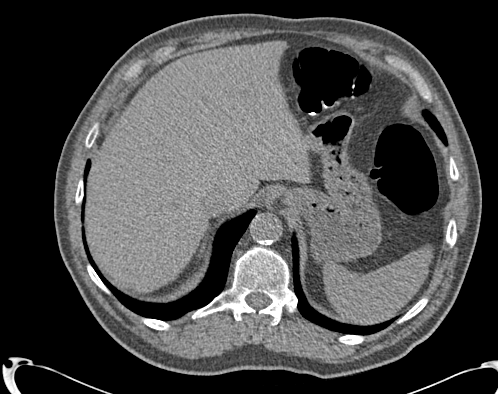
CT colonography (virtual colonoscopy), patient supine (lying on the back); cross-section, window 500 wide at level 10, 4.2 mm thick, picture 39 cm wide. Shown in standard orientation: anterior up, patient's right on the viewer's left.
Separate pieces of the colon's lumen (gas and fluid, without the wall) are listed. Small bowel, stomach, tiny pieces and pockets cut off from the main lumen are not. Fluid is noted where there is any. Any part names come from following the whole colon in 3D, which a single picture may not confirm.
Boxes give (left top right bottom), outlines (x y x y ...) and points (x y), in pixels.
Height: about 14 cm above the iliac crests. 3 separate pieces of colon lumen.
Transverse colon, on the patient's left, at (294 48 357 111): 3.6 cm wide, gas-filled; some tagged residue lies along the wall. Transverse colon, on the patient's left, at (355 69 369 92): 0.8 cm wide. Splenic flexure, on the patient's left, at (371 125 437 210): 4.2 cm wide.
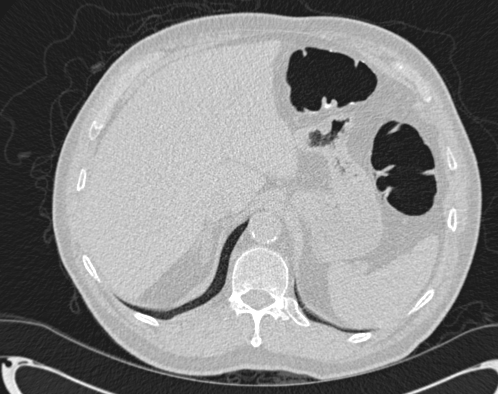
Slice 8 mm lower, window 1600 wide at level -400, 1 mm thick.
2 separate pieces of colon lumen.
Transverse colon, on the patient's left, at (287 48 376 110): 3.5 cm wide. Splenic flexure, on the patient's left, at (371 121 435 214): 3.1 cm wide.
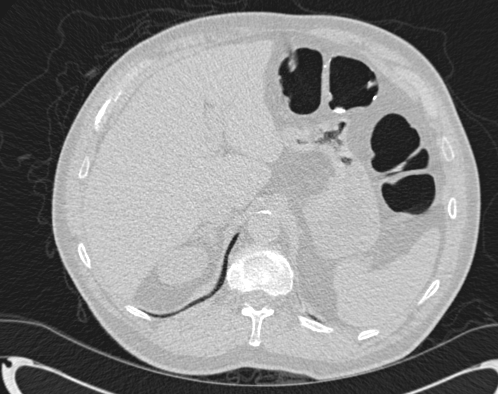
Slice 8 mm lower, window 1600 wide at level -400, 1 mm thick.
5 separate pieces of colon lumen.
Transverse colon, on the patient's left, at (279 48 321 113): 2.6 cm wide. Transverse colon, on the patient's left, at (329 56 377 108): 2.9 cm wide, gas-filled; some tagged residue lies along the wall. Splenic flexure, on the patient's left, at (371 114 419 171): 3.3 cm wide. Splenic flexure, on the patient's left, at (382 174 434 213): 2.8 cm wide. Splenic flexure, on the patient's left, at outline (423 149 426 151 427 154 426 165 421 168 404 170 408 160 416 156): 1.1 cm wide.